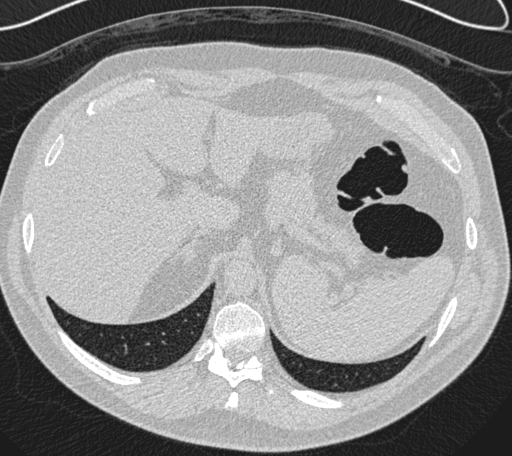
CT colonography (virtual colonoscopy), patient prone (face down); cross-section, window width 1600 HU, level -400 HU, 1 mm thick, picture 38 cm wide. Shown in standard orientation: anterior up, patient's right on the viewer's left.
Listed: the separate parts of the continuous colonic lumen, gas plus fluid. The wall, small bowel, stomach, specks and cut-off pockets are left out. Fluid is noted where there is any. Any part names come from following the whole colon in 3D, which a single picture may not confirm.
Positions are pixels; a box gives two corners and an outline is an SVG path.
The slice lies about 18 cm above the iliac crests. The open lumen of the colon shows in 2 places.
1. Splenic flexure running into the transverse colon, on the patient's left: outline M390 141L398 146L404 158L405 162L400 169L406 174L405 186L396 194H386L376 186L374 190L380 197L366 195L359 199L362 204L354 209L342 208L338 196L349 200L353 197L338 188L341 178L352 169L357 159L365 158V153L373 147H379L388 156H394L396 153L384 145Z; 2.5 cm wide.
2. Descending colon running into the splenic flexure, on the patient's left: x1=353 y1=204 x2=442 y2=257; 3.5 cm wide.